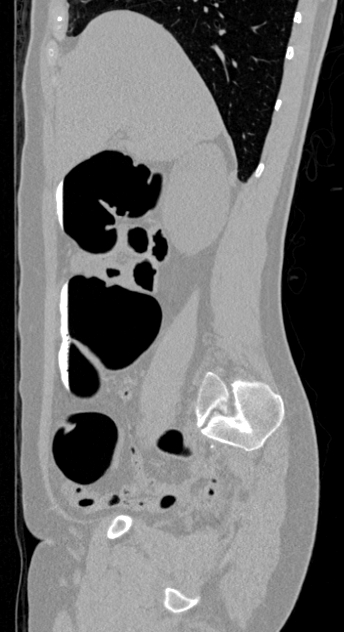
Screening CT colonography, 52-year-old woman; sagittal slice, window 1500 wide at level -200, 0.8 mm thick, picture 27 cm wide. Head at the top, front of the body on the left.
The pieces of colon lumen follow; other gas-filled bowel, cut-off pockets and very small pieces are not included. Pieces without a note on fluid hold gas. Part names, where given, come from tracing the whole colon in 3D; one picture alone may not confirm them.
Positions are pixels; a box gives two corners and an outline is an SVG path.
The fluid lies against the front wall of the bowel, so the patient is prone (lying on the front).
The plane lies 5 cm right of the midline. Colon lumen: 4 pieces.
Transverse colon at x1=53 y1=413 x2=116 y2=483: 4.1 cm wide. Transverse colon running into the right colic (hepatic) flexure at outline M104 151L129 157L134 167L145 166L149 171L147 184L158 174L160 188L155 204L138 216H129L128 210L118 214L115 205L99 198L97 201L114 219L104 229L114 228L116 237L108 250L91 252L60 225L56 192L60 181L73 168Z: 3.9 cm wide, fluid fills about 5%, tagged (920 HU), up to 6 mm deep, fluid at x1=56 y1=181 x2=63 y2=225. Stretch from the ascending colon to the cecum at x1=58 y1=276 x2=161 y2=396: 5.6 cm wide, 10% of it is fluid, tagged bright, near 770 HU, up to 11 mm deep, fluid at x1=58 y1=282 x2=71 y2=386. Sigmoid colon at x1=158 y1=430 x2=186 y2=453: 1.6 cm wide.